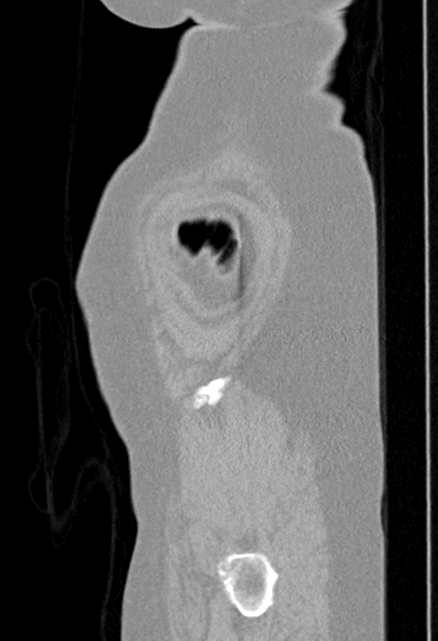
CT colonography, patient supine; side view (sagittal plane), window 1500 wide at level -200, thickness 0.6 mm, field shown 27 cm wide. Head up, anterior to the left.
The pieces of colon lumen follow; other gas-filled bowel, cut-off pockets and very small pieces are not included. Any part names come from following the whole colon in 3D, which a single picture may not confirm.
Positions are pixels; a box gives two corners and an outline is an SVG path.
The plane lies 14 cm right of the midline. The open lumen of the colon shows in one place.
1. Loop of colon: outline M201 221L206 225L213 224L215 226L220 223L226 225L230 230L227 241L233 243L232 247L227 249V251L230 252L224 259V252L228 246L227 242L217 250L207 238L197 251H192L187 243L185 245L180 240L179 229L181 225L185 223L190 225L197 224Z; 1.4 cm wide; filled with gas.